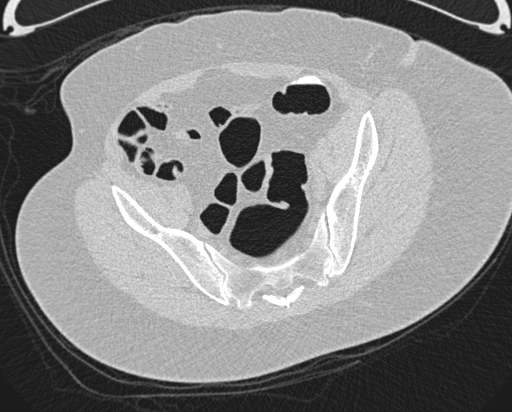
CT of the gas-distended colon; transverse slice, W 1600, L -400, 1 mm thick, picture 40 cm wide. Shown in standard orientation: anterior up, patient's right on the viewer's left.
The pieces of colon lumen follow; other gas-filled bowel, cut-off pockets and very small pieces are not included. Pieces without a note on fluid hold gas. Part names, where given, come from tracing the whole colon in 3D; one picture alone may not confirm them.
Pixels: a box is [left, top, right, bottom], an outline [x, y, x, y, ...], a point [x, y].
Position: prone, as the fluid layers on the anterior side.
Height: about 6 cm below the top of the iliac crests. Colon lumen: 4 pieces.
Sigmoid colon, near the midline, at [219, 118, 259, 166]: 2.9 cm wide. Sigmoid colon, near the midline, at outline [281, 151, 303, 155, 306, 180, 299, 186, 304, 193, 306, 211, 292, 234, 276, 248, 254, 256, 234, 247, 231, 235, 241, 211, 248, 207, 289, 208, 290, 204, 285, 200, 272, 201, 267, 195, 274, 172, 272, 154]: 3.7 cm wide. Sigmoid colon, near the midline, at [242, 161, 264, 190]: 1.5 cm wide. Sigmoid colon, on the patient's left, at [273, 76, 329, 113]: 2.6 cm wide, fluid fills about 15%, contrast-tagged, about 560 HU, up to 8 mm deep, fluid at [292, 76, 322, 85].